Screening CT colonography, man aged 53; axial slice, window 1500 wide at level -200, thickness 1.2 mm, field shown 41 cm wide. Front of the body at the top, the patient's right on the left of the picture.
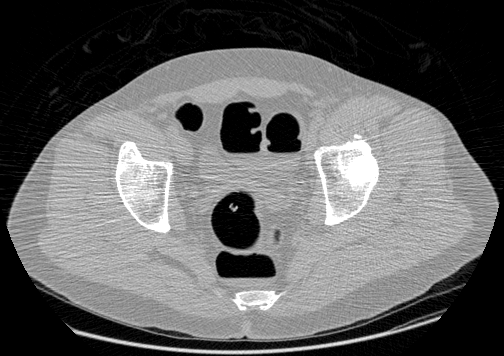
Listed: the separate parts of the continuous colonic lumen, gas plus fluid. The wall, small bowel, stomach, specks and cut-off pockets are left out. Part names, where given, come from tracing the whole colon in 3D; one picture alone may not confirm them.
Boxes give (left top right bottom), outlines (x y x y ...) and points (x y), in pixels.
Position: supine (face up), as the fluid layers on the back side.
Level: about 13 cm below the iliac crests. 4 separate pieces of colon lumen.
1. Rectum, near the midline: (212 192 258 248); 3.5 cm wide; gas only.
2. Colon, near the midline: (216 252 274 285); 2.4 cm wide; about 25% fluid, untagged (50 HU), up to 8 mm deep, fluid at (221 276 272 285).
3. Colon, near the midline: (221 102 260 163); 2.4 cm wide; 10% of it is fluid, untagged (20 HU), up to 10 mm deep, fluid at (230 152 252 163).
4. Colon, on the patient's left: (267 113 300 159); 2.5 cm wide; almost all gas.